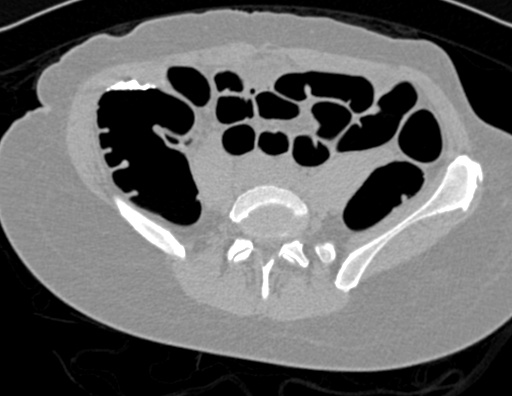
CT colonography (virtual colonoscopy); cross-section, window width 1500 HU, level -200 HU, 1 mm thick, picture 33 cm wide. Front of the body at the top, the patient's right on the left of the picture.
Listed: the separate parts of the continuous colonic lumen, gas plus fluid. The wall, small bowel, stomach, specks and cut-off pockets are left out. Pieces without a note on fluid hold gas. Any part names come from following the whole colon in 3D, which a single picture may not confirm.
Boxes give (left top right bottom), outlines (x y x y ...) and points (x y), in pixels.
Patient prone: fluid settles along the front wall.
Height: about 2 cm below the top of the iliac crests. The open lumen of the colon shows in 3 places.
1. Cecum near the ascending colon, on the patient's right: outline (129 81 155 85 192 112 192 123 183 133 158 123 151 126 164 145 182 154 187 162 197 191 194 199 200 206 198 217 191 223 174 222 141 206 131 199 139 192 134 188 124 191 113 178 114 172 126 169 130 162 123 158 115 165 108 164 105 155 113 148 101 146 100 134 110 129 99 126 99 101 109 87); 3.6 cm wide; about 5% fluid, contrast-tagged, about 1110 HU, up to 8 mm deep, fluid at (107 81 156 92).
2. Sigmoid-descending junction, on the patient's left: outline (394 162 406 162 420 170 423 179 419 188 411 195 401 193 400 202 374 223 358 229 349 227 344 219 349 201 376 169); 2.4 cm wide.
3. Sigmoid colon, on the patient's left: (399 110 440 161); 2.6 cm wide.